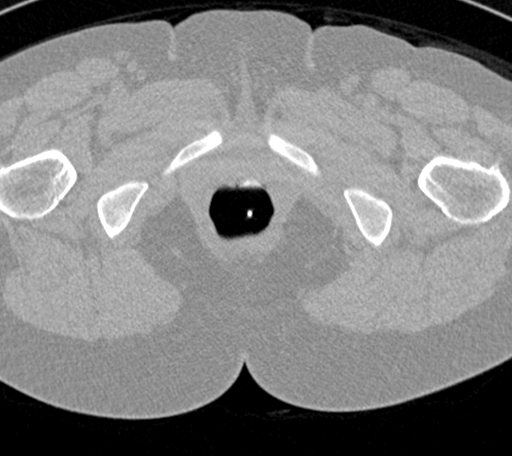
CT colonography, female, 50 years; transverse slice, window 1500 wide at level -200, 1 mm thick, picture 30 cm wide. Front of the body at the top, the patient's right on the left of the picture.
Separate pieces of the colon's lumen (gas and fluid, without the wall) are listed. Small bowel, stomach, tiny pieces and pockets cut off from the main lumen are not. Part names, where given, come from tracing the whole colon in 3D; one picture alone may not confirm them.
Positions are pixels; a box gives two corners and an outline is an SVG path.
The fluid lies against the anterior wall of the bowel, so the patient is prone.
Height: about 18 cm below the iliac crests. The open lumen of the colon shows in one place.
1. Rectum, near the midline: x1=210 y1=180 x2=272 y2=236; 3.0 cm wide; fluid fills about 10%, about 130 HU, up to 6 mm deep, fluid at x1=222 y1=180 x2=261 y2=189.